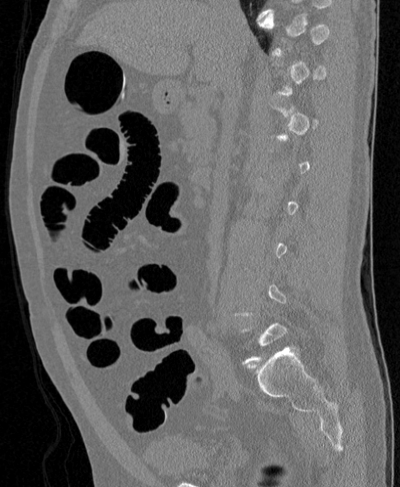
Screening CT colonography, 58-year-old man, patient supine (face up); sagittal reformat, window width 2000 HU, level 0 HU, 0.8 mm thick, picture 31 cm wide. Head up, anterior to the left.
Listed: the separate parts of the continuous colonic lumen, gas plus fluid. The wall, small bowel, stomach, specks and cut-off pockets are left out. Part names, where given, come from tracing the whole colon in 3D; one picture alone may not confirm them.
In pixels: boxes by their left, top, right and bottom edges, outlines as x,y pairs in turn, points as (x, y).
The plane lies 2 cm right of the midline. The open lumen of the colon shows in 2 places.
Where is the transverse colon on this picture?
(l=65, t=51, r=126, b=113), 4.3 cm wide, about 5% fluid, tagged (240 HU), fluid at (l=118, t=72, r=126, b=95).
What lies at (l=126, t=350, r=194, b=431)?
Sigmoid colon, 2.6 cm wide, a little fluid, contrast-tagged, about 220 HU, fluid at (l=159, t=413, r=167, b=425).